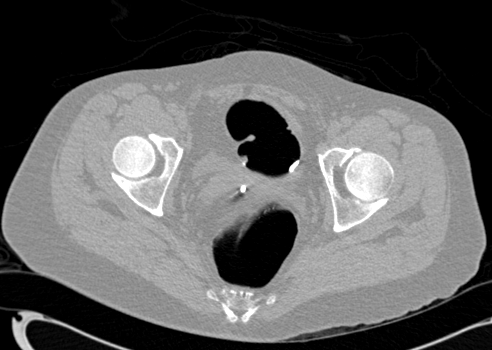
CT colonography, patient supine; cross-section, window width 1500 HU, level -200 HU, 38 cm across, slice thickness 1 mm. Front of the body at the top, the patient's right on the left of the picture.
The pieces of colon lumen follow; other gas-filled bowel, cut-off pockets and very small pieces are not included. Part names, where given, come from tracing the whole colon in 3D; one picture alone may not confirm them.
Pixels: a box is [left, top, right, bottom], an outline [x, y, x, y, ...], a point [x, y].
Height: about 12 cm below the top of the iliac crests. The open lumen of the colon shows in 2 places.
1. Rectum, near the midline: [214, 211, 296, 286]; 3.7 cm wide; gas-filled, no fluid.
2. Sigmoid colon, near the midline: [226, 100, 299, 175]; 3.4 cm wide; gas, with bright residue at its wall.